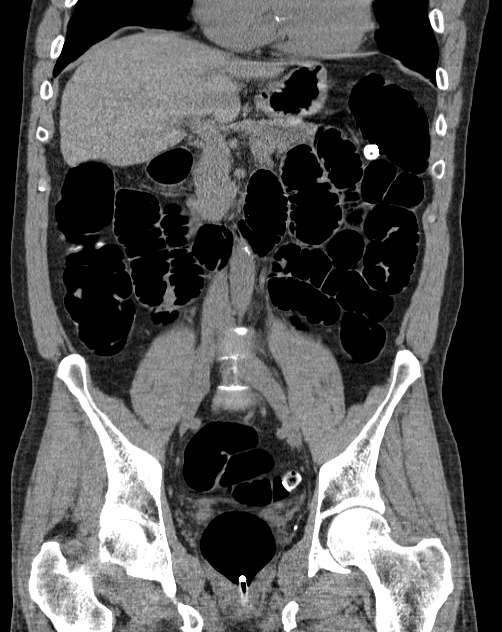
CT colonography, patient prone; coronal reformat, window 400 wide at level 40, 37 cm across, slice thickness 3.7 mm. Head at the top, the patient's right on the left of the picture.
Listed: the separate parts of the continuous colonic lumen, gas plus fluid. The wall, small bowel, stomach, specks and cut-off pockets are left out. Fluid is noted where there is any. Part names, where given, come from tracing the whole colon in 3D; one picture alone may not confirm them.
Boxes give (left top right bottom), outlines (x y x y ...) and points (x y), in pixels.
The open lumen of the colon shows in 9 places.
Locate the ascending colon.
On the patient's right, (64 246 132 345), 2.9 cm wide.
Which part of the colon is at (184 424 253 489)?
Sigmoid colon near the rectum, 2.6 cm wide.
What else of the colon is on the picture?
Transverse colon running into the right colic (hepatic) flexure, on the patient's right, (56 167 112 235), 3.6 cm wide.
Rectum, near the midline, (202 513 271 585), 4.5 cm wide.
Upper rectum or lowest sigmoid colon, near the midline, outline (255 453 263 454 269 462 268 466 250 476 229 482 222 482 222 478 231 461 234 461 238 457), 1.6 cm wide.
Sigmoid colon, near the midline, (236 481 270 503), 1.6 cm wide.
Sigmoid colon, on the patient's left, (274 480 286 497), 0.7 cm wide, gas-filled; some tagged residue lies along the wall.
Descending colon near the sigmoid colon, on the patient's left, (342 314 384 361), 2.0 cm wide.
Descending colon running into the splenic flexure, on the patient's left, outline (369 77 377 77 381 88 392 86 406 92 415 101 413 108 422 110 428 144 426 158 422 161 424 167 418 172 395 162 386 152 376 156 374 146 378 146 378 140 365 137 362 126 357 123 357 107 351 105 352 96 357 86), 4.0 cm wide, gas, with bright residue at its wall.